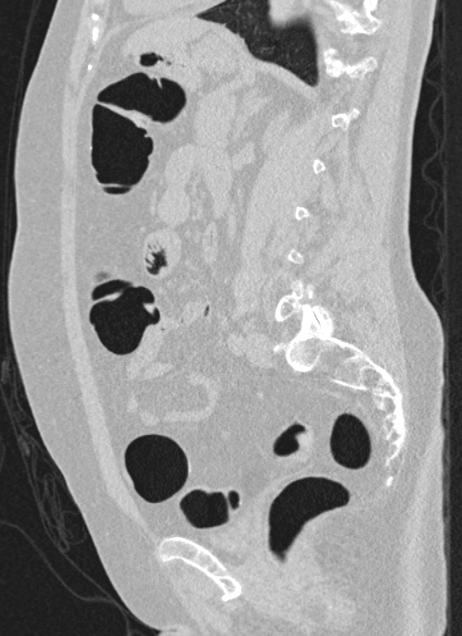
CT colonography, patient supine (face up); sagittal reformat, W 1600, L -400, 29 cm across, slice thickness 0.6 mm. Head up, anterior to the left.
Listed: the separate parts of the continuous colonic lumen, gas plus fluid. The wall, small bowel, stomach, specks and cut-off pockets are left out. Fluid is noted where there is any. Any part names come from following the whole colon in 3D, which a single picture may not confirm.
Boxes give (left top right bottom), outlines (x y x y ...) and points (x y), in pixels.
The plane lies 3 cm left of the midline. 8 separate pieces of colon lumen.
1. Transverse colon: outline (112 280 127 283 129 287 149 290 153 300 143 301 142 306 152 316 155 310 158 312 158 320 147 324 137 346 125 353 109 350 90 319 93 306 114 301 122 295 121 288 93 298 93 292 99 285); 3.0 cm wide.
2. Transverse colon: (92 105 152 185); 3.4 cm wide.
3. Transverse colon near the left colic (splenic) flexure: outline (136 73 145 74 151 81 155 79 159 88 163 86 162 78 176 83 181 88 184 103 172 118 159 121 153 119 151 114 140 110 126 109 110 101 98 99 99 93 111 84 123 81); 2.1 cm wide.
4. Sigmoid colon: (125 435 186 502); 3.5 cm wide.
5. Sigmoid colon: (181 490 226 528); 2.0 cm wide.
6. Rectum: outline (308 477 337 482 346 490 347 501 306 520 281 556 273 551 270 544 272 504 292 482); 2.5 cm wide.
7. Sigmoid colon: outline (294 425 299 425 303 427 303 430 300 430 299 432 294 434 294 439 297 443 297 448 294 451 285 453 284 455 279 455 275 452 274 449 276 441 285 431); 1.2 cm wide.
8. Rectosigmoid region: (331 415 369 467); 2.4 cm wide.